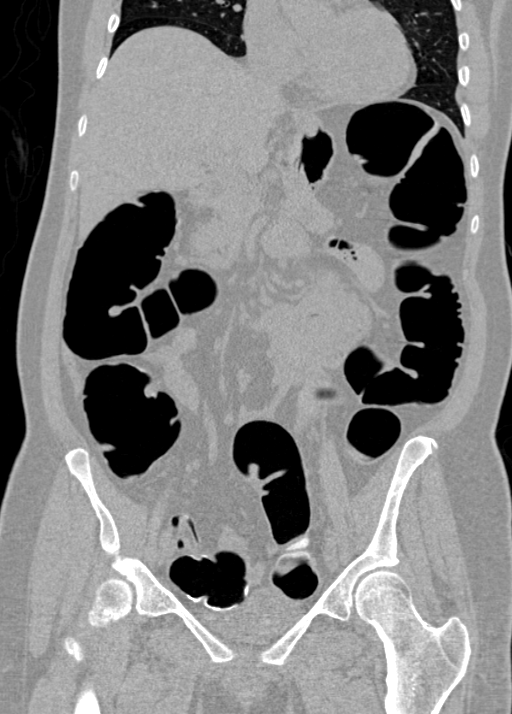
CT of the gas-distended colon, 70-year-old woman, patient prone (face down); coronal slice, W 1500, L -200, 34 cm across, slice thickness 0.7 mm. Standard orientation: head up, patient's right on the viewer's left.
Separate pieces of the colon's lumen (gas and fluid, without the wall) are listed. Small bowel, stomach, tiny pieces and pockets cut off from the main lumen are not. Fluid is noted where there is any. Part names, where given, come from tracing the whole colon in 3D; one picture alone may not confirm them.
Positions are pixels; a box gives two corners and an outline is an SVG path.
Colon lumen: 11 pieces.
Transverse colon running into the right colic (hepatic) flexure, on the patient's right, at outline M151 193L171 197L173 234L162 248L163 254L154 256L160 261L155 277L141 288L131 283L128 288L134 291V298L107 309L108 316L114 318L125 309L136 307L145 346L138 353L84 358L69 347L63 331L79 249L109 213L125 203L142 208L146 205L140 197Z: 4.5 cm wide. Ascending colon, on the patient's right, at x1=84 y1=364 x2=179 y2=477: 4.1 cm wide. Transverse colon, on the patient's right, at x1=142 y1=289 x2=178 y2=337: 2.0 cm wide. Transverse colon, on the patient's right, at x1=169 y1=270 x2=215 y2=312: 2.6 cm wide. Cecum, on the patient's right, at x1=170 y1=553 x2=244 y2=607: 2.6 cm wide, gas, with bright residue at its wall. Sigmoid colon, near the midline, at outline M252 421H268L282 427L292 438L300 460L308 524L300 534L282 543L274 537L262 497L270 491L264 486L288 470L279 469L260 478L257 463L251 461L243 472L234 459L237 432Z: 2.9 cm wide. Sigmoid colon, near the midline, at outline M303 563L310 568L316 577L317 583L311 594L304 597H291L274 583L273 578L274 576H285Z: 1.9 cm wide. Transverse colon, on the patient's left, at outline M410 265L422 267L435 277H447L452 285L450 292L456 293L455 301L460 305L455 310L463 337L455 343L461 349L453 360L457 364L447 394L433 402H363L365 389L356 393L345 373L348 356L358 348L369 350L379 362L375 377L395 368L413 379L419 376L415 369L401 363V355L406 346L424 348L425 343L407 339L400 307L408 297L427 300L432 294L426 290L430 283L410 292L397 286L396 271Z: 3.0 cm wide. Left colic (splenic) flexure, on the patient's left, at x1=347 y1=102 x2=432 y2=175: 4.1 cm wide. Sigmoid-descending junction, on the patient's left, at x1=347 y1=408 x2=399 y2=457: 3.0 cm wide. Descending colon near the left colic (splenic) flexure, on the patient's left, at outline M441 128L448 132L462 164L465 200L455 203L462 207L461 215L448 235L441 234L426 246L401 247L390 240L392 228L406 226L426 231L428 226L397 218L390 206V196Z: 3.8 cm wide.